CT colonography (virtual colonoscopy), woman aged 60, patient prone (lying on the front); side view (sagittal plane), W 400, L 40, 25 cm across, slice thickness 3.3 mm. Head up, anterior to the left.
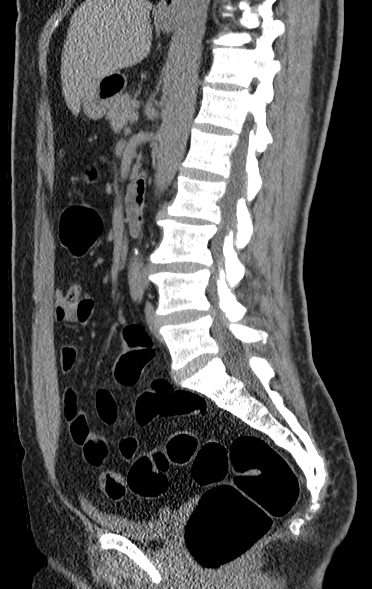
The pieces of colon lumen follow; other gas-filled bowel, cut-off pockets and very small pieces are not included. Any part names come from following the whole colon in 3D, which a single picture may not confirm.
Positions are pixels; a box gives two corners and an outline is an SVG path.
The plane lies in the midline. 6 separate pieces of colon lumen.
| Part | Place | Width | Content |
| --- | --- | --- | --- |
| transverse colon | x1=61 y1=207 x2=100 y2=246 | 2.4 cm | filled with gas |
| sigmoid colon | outline M144 458L150 464L148 466L149 474L157 479L159 477H163L165 481V487L158 493H139L130 486L129 473L138 461Z | 1.5 cm | no fluid |
| sigmoid colon | x1=168 y1=436 x2=194 y2=462 | 1.5 cm | filled with gas |
| rectum | x1=187 y1=487 x2=270 y2=565 | 4.2 cm | filled with gas |
| sigmoid colon | x1=193 y1=444 x2=226 y2=483 | 2.0 cm | gas only |
| rectum near the sigmoid colon | outline M243 437L263 442L283 461L295 478L296 498L282 515H275L235 482L239 478H254L263 474V470L256 465L242 470L234 463L233 444Z | 2.7 cm | gas-filled, no fluid |